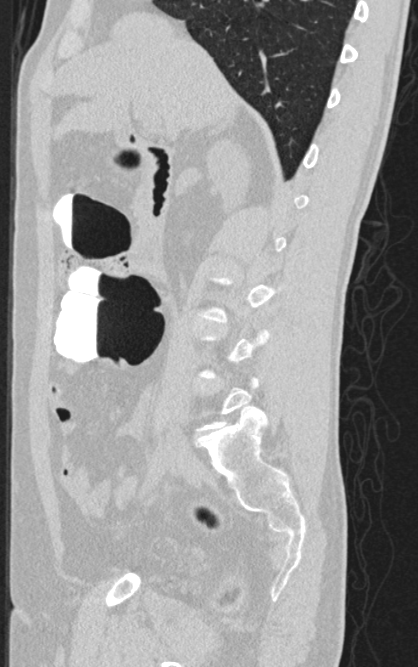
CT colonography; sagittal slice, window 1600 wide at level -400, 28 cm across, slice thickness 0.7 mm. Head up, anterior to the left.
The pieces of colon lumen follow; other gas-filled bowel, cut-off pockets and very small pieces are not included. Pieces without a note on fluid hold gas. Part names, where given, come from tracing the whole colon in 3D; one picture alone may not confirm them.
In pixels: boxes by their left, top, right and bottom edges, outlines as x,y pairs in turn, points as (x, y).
Patient prone (lying on the front): fluid settles along the front wall.
The plane lies 3 cm right of the midline. The open lumen of the colon shows in 4 places.
Transverse colon at (l=53, t=194, r=130, b=257): 3.5 cm wide, 20% of it is fluid, tagged (900 HU), up to 14 mm deep, fluid at (l=53, t=194, r=74, b=249). Cecum at (l=54, t=272, r=163, b=363): 4.1 cm wide, fluid fills about 40%, contrast-tagged, about 940 HU, up to 31 mm deep, fluid at (l=66, t=272, r=101, b=295) and (l=54, t=299, r=100, b=356). Transverse colon near the hepatic flexure at (l=120, t=152, r=138, b=165): 0.8 cm wide. Rectosigmoid region at (l=198, t=510, r=213, b=525): 0.5 cm wide.